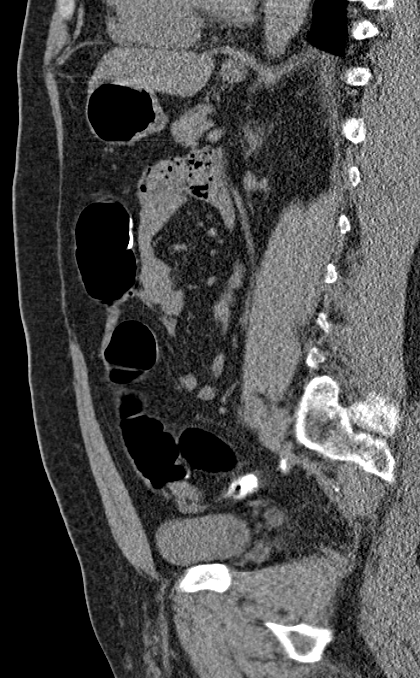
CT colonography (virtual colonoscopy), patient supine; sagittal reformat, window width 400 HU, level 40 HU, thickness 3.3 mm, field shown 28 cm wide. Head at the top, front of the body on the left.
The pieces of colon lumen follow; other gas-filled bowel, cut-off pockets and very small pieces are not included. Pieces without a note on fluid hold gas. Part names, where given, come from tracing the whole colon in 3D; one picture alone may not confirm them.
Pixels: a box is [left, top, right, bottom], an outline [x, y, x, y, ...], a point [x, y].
The plane lies 3 cm left of the midline. Colon lumen: 4 pieces.
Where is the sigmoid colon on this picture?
[106, 323, 154, 365], 2.6 cm wide; outline [141, 417, 157, 423, 161, 428, 159, 433, 169, 438, 175, 452, 171, 466, 178, 468, 180, 472, 178, 476, 167, 476, 160, 483, 156, 483, 137, 463, 127, 443, 125, 423], 2.6 cm wide; [182, 431, 228, 469], 2.1 cm wide.
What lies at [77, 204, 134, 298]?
Transverse colon, 3.5 cm wide, under 5% fluid, contrast-tagged, about 750 HU, up to 5 mm deep, fluid at [125, 229, 132, 248].